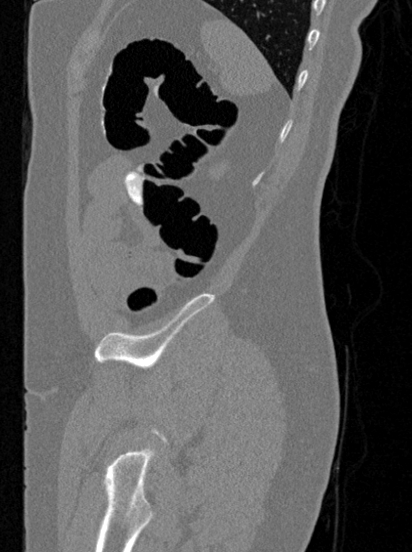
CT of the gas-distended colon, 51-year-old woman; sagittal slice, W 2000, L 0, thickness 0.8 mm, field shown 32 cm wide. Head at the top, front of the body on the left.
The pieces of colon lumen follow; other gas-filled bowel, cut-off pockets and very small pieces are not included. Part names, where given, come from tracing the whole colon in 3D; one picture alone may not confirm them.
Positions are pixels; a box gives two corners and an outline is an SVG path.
Patient prone: fluid settles along the front wall.
The plane lies 8 cm left of the midline. Colon lumen: 7 pieces.
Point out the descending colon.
Stretch from the descending colon to the transverse colon, outline M146 39L169 43L182 52L201 77L194 86L197 89L206 83L216 102L226 100L235 105L234 122L229 126L192 125L180 120L159 94L165 74L144 76L147 93L141 111L134 114L142 119L133 121L147 131L148 139L125 150L113 145L107 137L102 87L108 83L109 67L114 65L117 54L129 44Z, 3.2 cm wide, a little fluid, contrast-tagged, about 230 HU, up to 5 mm deep, fluid at x1=107 y1=66 x2=112 y2=76; outline M126 178H142L157 186H175L182 192L178 202L187 198L194 201L199 210L190 219L194 222L204 216L216 229L209 258L202 261L201 257L187 254L181 247L169 246L160 234L162 225L154 224L129 196L124 182Z, 2.8 cm wide, about 10% fluid, contrast-tagged, about 740 HU, up to 16 mm deep, fluid at x1=124 y1=178 x2=144 y2=209; x1=137 y1=164 x2=162 y2=177, 0.7 cm wide, 30% of it is fluid, tagged (280 HU), up to 6 mm deep, fluid at x1=137 y1=165 x2=144 y2=172; outline M186 135L195 137L205 146L206 150L191 163L192 168L188 173L178 178H172L165 175L157 164L164 166V163L160 159L161 156L165 152L168 154L174 152L170 149L174 141L177 140L185 147L187 144L183 138Z, 1.9 cm wide, filled with gas; outline M177 259L184 262L199 264L202 265V267L190 277L183 276L176 270L175 264Z, 1.1 cm wide, gas only; x1=197 y1=130 x2=223 y2=144, 1.0 cm wide, filled with gas.
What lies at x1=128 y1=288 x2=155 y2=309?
Junction of the sigmoid and descending colon, 1.4 cm wide, gas-filled, no fluid.